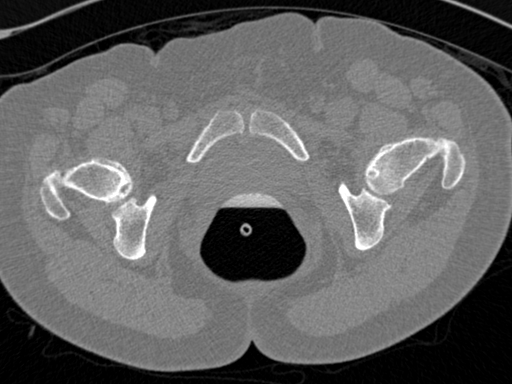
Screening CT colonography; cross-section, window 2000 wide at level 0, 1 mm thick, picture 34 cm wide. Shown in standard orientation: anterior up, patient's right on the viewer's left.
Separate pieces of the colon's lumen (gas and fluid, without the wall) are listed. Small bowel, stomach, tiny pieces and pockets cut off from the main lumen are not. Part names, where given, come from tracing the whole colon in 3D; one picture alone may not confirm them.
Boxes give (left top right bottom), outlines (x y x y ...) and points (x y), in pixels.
Position: prone, as the fluid layers on the front side.
The slice lies about 15 cm below the top of the iliac crests. One piece of colon lumen.
Rectum, near the midline, at (201 193 304 280): 5.4 cm wide, fluid fills about 10%, tagged (410 HU), up to 12 mm deep, fluid at (219 193 284 210).